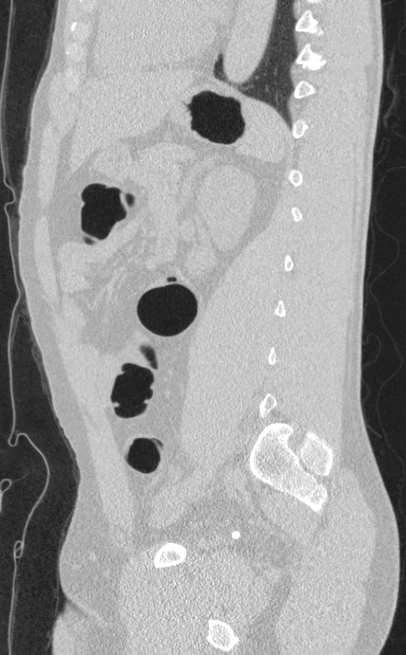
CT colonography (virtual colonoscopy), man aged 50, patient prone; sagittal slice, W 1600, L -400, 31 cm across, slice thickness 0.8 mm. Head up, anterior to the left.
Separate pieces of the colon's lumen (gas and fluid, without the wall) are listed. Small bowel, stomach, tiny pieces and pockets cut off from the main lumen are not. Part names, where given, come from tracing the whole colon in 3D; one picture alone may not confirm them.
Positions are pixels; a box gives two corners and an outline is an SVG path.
The plane lies 3 cm left of the midline. The open lumen of the colon shows in 4 places.
| Part | Place | Width | Content |
| --- | --- | --- | --- |
| transverse colon | x1=82 y1=184 x2=124 y2=238 | 2.7 cm | filled with gas |
| sigmoid colon | x1=112 y1=364 x2=152 y2=416 | 2.5 cm | gas-filled, no fluid |
| sigmoid colon | x1=128 y1=439 x2=159 y2=472 | 2.2 cm | no fluid |
| sigmoid colon | x1=138 y1=285 x2=196 y2=335 | 3.6 cm | gas only |